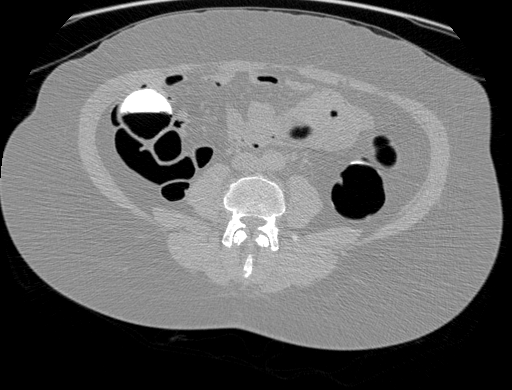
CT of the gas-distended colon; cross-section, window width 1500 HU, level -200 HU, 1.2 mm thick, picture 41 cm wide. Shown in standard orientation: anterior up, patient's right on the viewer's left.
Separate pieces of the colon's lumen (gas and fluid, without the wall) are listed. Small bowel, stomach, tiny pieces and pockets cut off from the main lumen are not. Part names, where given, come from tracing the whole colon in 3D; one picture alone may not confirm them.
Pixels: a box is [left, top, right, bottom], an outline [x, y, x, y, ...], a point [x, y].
The fluid lies against the front wall of the bowel, so the patient is prone (lying on the front).
Height: about 2 cm above the top of the iliac crests. Colon lumen: 4 pieces.
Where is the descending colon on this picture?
On the patient's left, [332, 165, 384, 218], 3.3 cm wide, gas, with bright residue at its wall.
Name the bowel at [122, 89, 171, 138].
Cecum, 3.5 cm wide, 55% of it is fluid, contrast-tagged, about 1010 HU, up to 21 mm deep, fluid at [122, 89, 171, 115].
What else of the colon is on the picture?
Cecum, on the patient's right, [154, 131, 180, 160], 2.0 cm wide, no fluid.
Transverse colon, on the patient's left, outline [379, 137, 386, 140, 387, 143, 384, 144, 390, 147, 395, 155, 393, 156, 395, 157, 393, 159, 394, 161, 391, 164, 385, 164, 381, 162, 377, 157, 377, 153, 381, 148, 377, 146, 378, 145, 375, 143, 375, 141, 376, 138], 1.2 cm wide, gas only.